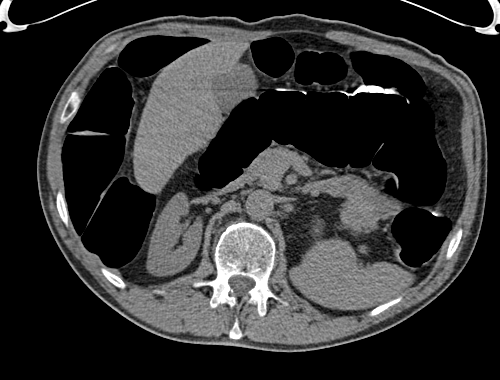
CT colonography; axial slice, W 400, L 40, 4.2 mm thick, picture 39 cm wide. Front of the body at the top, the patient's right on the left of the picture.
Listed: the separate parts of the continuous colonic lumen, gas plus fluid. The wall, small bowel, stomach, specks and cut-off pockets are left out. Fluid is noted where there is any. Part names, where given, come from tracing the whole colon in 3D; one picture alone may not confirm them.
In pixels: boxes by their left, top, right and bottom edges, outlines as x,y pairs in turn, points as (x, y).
Patient prone (lying on the front): fluid settles along the anterior wall.
The slice lies about 11 cm above the iliac crests. The open lumen of the colon shows in 6 places.
1. Loop of colon, on the patient's right: outline (69,136,123,139,117,168,98,193,79,233,71,216,64,175,63,152); 4.0 cm wide.
2. Loop of colon, on the patient's right: outline (108,69,116,69,129,86,132,104,125,131,115,133,88,127,70,130,71,123,88,95); 3.6 cm wide.
3. Loop of colon, on the patient's right: outline (123,178,153,197,154,202,135,253,126,262,111,265,89,249,83,237,111,187); 4.2 cm wide.
4. Loop of colon, on the patient's right: outline (150,37,192,38,204,41,185,50,148,74,132,73,120,64,121,54,128,45,136,40); 2.8 cm wide.
5. Loop of colon, on the patient's left: outline (362,86,380,87,387,91,383,95,396,96,408,107,413,102,421,103,427,111,430,134,445,168,442,190,435,199,417,202,402,197,399,175,373,163,386,143,384,139,363,165,352,165,349,160,342,166,326,164,291,142,282,143,271,137,246,166,239,166,238,175,221,186,212,186,200,171,201,160,244,102,258,101,271,91,301,93,304,102,308,93,339,93,348,101,356,97); 5.1 cm wide; under 5% fluid, tagged (850 HU), up to 7 mm deep, fluid at (l=356, t=86, r=387, b=94).
6. Loop of colon, on the patient's left: (l=393, t=209, r=449, b=265); 3.3 cm wide.